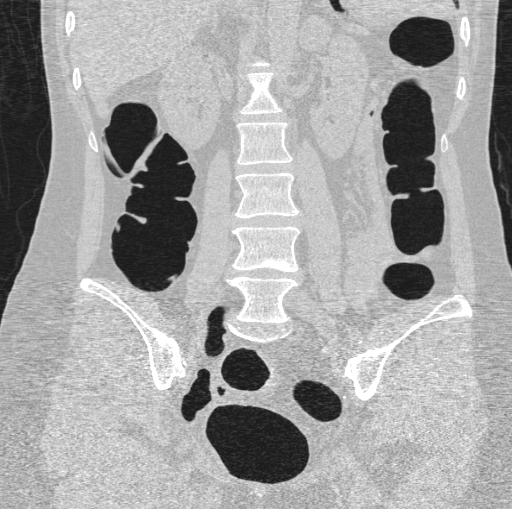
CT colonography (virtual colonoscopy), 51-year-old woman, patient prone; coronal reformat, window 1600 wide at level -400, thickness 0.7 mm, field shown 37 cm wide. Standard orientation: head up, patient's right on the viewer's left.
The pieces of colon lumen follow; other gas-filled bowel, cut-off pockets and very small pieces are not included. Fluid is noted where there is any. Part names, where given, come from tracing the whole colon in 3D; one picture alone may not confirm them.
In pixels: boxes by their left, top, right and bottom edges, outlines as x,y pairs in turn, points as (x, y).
The open lumen of the colon shows in 8 places.
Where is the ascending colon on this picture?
On the patient's right, outline (165,134,186,154,186,159,176,164,187,163,193,171,189,194,173,198,190,204,196,224,186,241,188,248,181,272,167,277,170,283,166,287,153,291,133,284,117,265,112,236,114,230,120,230,118,220,124,215,141,224,147,222,145,216,126,210,126,203,134,186,144,187,132,179,149,170,146,161), 4.4 cm wide.
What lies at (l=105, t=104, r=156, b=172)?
Right colic (hepatic) flexure, 3.2 cm wide.
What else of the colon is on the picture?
Rectum, near the midline, (l=206, t=405, r=308, b=483), 5.1 cm wide.
Sigmoid colon, near the midline, (l=222, t=349, r=268, b=390), 2.8 cm wide.
Sigmoid colon, on the patient's left, (l=294, t=380, r=340, b=420), 2.2 cm wide.
Transverse colon near the splenic flexure, on the patient's left, (l=382, t=82, r=443, b=253), 3.6 cm wide.
Sigmoid-descending junction, on the patient's left, (l=384, t=263, r=433, b=298), 2.5 cm wide.
Splenic flexure, on the patient's left, (l=390, t=17, r=453, b=66), 3.5 cm wide.